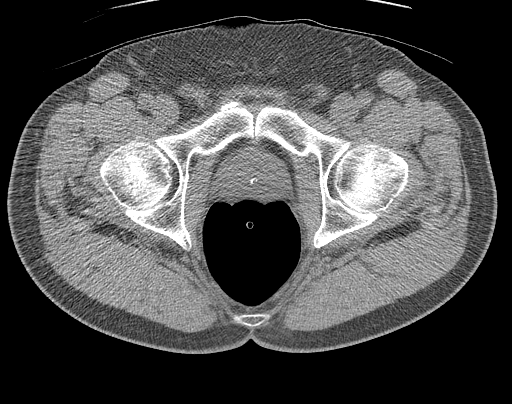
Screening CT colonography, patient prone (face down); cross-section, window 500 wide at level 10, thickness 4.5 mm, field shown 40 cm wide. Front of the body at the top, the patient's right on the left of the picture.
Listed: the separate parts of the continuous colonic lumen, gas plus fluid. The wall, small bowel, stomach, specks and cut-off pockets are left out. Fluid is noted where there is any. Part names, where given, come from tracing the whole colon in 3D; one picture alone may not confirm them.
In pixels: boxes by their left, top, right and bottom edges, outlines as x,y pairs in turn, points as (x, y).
Height: about 15 cm below the iliac crests. Colon lumen: one piece.
Rectum, near the midline, at (l=204, t=202, r=299, b=304): 7.0 cm wide.
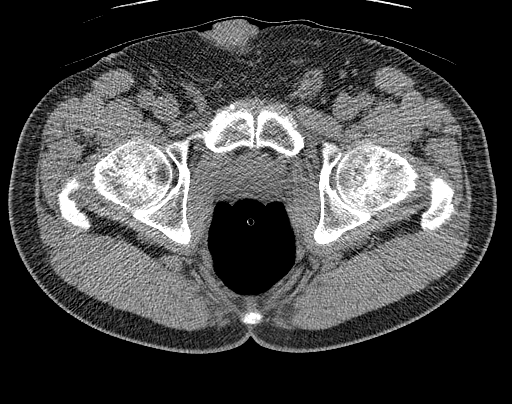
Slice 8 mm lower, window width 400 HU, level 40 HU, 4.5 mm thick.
The open lumen of the colon shows in one place.
Rectum, near the midline, at (l=209, t=201, r=292, b=289): 6.1 cm wide.
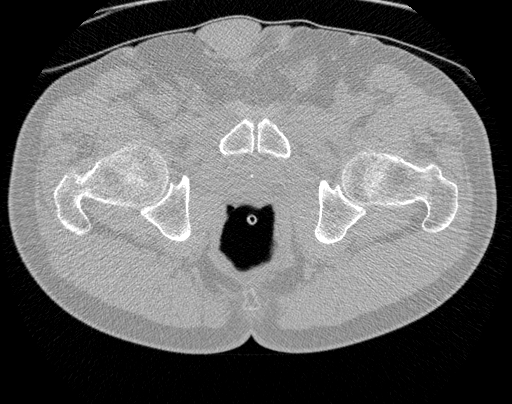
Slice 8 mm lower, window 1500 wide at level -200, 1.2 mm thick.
Colon lumen: one piece.
Rectum, near the midline, at (l=221, t=206, r=273, b=268): 3.8 cm wide.